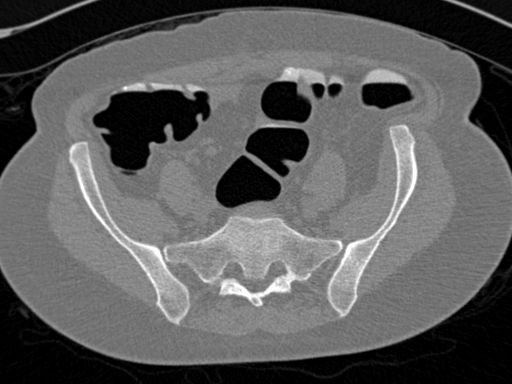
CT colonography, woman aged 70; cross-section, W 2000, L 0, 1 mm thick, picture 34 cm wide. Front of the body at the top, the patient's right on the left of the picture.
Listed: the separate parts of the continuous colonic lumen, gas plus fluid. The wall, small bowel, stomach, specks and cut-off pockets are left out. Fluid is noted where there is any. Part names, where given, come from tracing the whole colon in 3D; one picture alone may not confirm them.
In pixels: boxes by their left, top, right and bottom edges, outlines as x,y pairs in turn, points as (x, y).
Patient prone: fluid settles along the anterior wall.
Level: about 4 cm below the top of the iliac crests. 6 separate pieces of colon lumen.
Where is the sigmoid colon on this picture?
Near the midline, outline (242,156,278,182,279,191,275,197,249,200,233,206,226,206,218,200,216,191,219,181), 2.6 cm wide; near the midline, outline (266,124,274,124,277,128,301,130,306,135,307,146,299,160,289,158,280,160,288,170,284,175,246,149,249,137,260,126), 2.4 cm wide, a trace of fluid; near the midline, (l=262, t=68, r=310, b=121), 2.4 cm wide, about 15% fluid, tagged bright, near 530 HU, up to 10 mm deep, fluid at (l=275, t=68, r=298, b=82); on the patient's left, outline (310,71,320,72,326,78,331,76,336,76,340,78,342,80,342,83,340,84,339,90,335,94,330,94,329,85,326,83,323,85,321,95,317,96,314,92,313,84,306,81), 1.1 cm wide, fluid fills about 60%, tagged (390 HU), up to 11 mm deep, fluid at (l=306, t=71, r=342, b=86); sigmoid colon near the descending colon, on the patient's left, (l=362, t=70, r=410, b=107), 2.4 cm wide, fluid fills about 35%, tagged (440 HU), up to 11 mm deep, fluid at (l=363, t=70, r=406, b=85).
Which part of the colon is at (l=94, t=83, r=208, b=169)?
Ascending colon near the cecum, 3.8 cm wide, fluid fills about 10%, contrast-tagged, about 440 HU, up to 7 mm deep, fluid at (l=118, t=83, r=186, b=93) and (l=191, t=85, r=205, b=92).